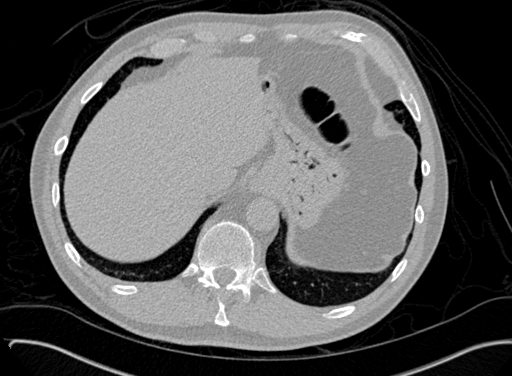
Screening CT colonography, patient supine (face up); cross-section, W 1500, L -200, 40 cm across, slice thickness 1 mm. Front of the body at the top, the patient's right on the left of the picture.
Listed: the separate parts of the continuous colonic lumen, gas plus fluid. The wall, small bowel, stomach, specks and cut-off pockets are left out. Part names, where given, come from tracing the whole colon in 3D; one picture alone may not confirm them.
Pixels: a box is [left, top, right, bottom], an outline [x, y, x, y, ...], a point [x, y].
The slice lies about 20 cm above the top of the iliac crests. 2 separate pieces of colon lumen.
1. Left colic (splenic) flexure running into the transverse colon, on the patient's left: [302, 88, 333, 122]; 1.8 cm wide; gas-filled, no fluid.
2. Left colic (splenic) flexure, on the patient's left: outline [336, 114, 338, 114, 338, 119, 344, 123, 343, 124, 345, 125, 346, 129, 345, 136, 338, 142, 328, 140, 322, 133, 323, 131, 321, 130, 321, 128, 319, 127, 321, 124]; 1.7 cm wide; gas-filled, no fluid.
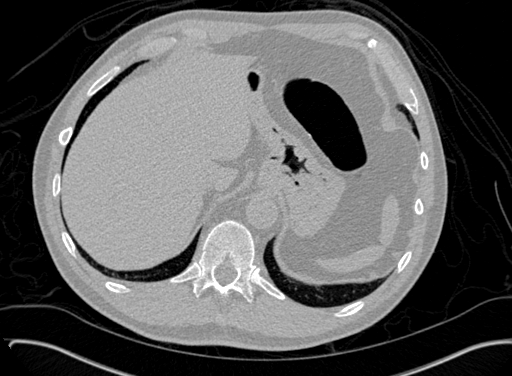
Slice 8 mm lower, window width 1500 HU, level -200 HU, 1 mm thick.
Colon lumen: one piece.
1. Left colic (splenic) flexure running into the transverse colon, on the patient's left: outline [300, 79, 326, 85, 342, 100, 361, 138, 365, 152, 365, 161, 361, 165, 347, 170, 337, 167, 287, 107, 284, 99, 287, 84]; 3.6 cm wide; gas only.
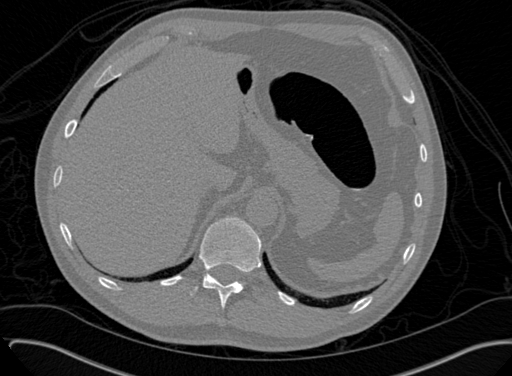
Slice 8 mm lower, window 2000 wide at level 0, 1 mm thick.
One piece of colon lumen.
1. Left colic (splenic) flexure running into the transverse colon, on the patient's left: outline [288, 73, 304, 74, 326, 83, 350, 103, 373, 155, 375, 168, 369, 183, 358, 190, 345, 184, 316, 151, 314, 135, 304, 132, 294, 119, 289, 123, 277, 116, 270, 87, 275, 79]; 4.1 cm wide; filled with gas.